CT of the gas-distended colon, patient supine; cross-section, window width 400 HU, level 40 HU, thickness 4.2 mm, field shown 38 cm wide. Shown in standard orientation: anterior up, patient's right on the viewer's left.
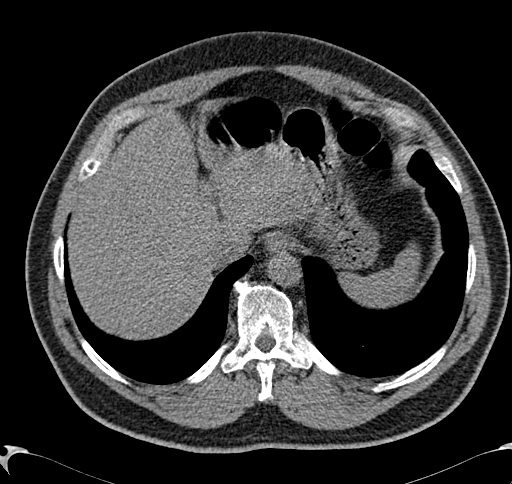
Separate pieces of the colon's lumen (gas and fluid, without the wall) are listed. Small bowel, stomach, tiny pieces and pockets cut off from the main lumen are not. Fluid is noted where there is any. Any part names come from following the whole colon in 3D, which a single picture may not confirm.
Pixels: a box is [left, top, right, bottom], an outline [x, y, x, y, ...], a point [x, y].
The slice lies about 16 cm above the top of the iliac crests. 2 separate pieces of colon lumen.
1. Colon, near the midline: [226, 100, 278, 144]; 2.8 cm wide.
2. Colon, on the patient's left: [341, 121, 378, 152]; 2.3 cm wide.